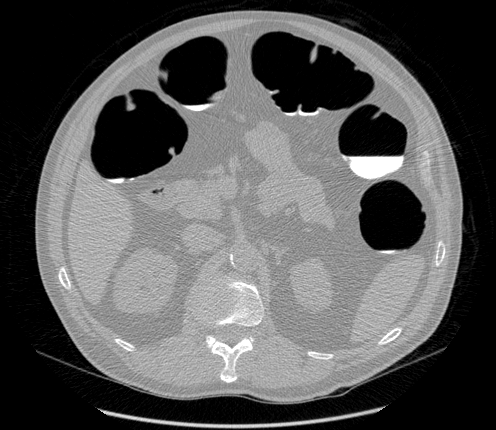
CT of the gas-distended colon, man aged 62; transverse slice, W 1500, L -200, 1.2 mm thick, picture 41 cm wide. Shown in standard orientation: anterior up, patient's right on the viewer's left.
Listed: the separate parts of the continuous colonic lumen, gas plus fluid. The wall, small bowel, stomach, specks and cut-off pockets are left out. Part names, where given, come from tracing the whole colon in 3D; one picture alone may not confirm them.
Pixels: a box is [left, top, right, bottom], an outline [x, y, x, y, ...], a point [x, y].
Patient supine: fluid settles along the back wall.
Height: about 12 cm above the top of the iliac crests. Colon lumen: 5 pieces.
Ascending colon near the right colic (hepatic) flexure, on the patient's right, at [91, 90, 187, 182]: 5.4 cm wide, under 5% fluid, tagged bright, near 660 HU, up to 5 mm deep, fluid at [107, 177, 130, 182]. Transverse colon near the right colic (hepatic) flexure, on the patient's right, at [160, 37, 226, 110]: 4.6 cm wide, fluid fills about 5%, contrast-tagged, about 890 HU, up to 7 mm deep, fluid at [185, 103, 209, 110]. Transverse colon, on the patient's left, at [252, 32, 373, 111]: 4.6 cm wide, gas-filled; some tagged residue lies along the wall. Transverse colon, on the patient's left, at [339, 105, 406, 178]: 4.7 cm wide, about 30% fluid, tagged (850 HU), up to 21 mm deep, fluid at [344, 154, 402, 178]. Descending colon near the splenic flexure, on the patient's left, at [359, 180, 424, 249]: 5.0 cm wide, gas, with bright residue at its wall.